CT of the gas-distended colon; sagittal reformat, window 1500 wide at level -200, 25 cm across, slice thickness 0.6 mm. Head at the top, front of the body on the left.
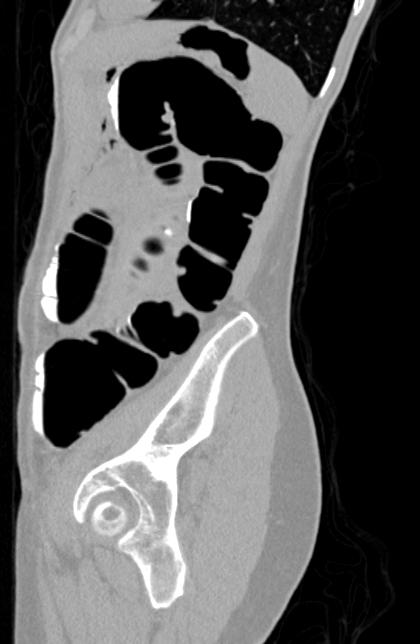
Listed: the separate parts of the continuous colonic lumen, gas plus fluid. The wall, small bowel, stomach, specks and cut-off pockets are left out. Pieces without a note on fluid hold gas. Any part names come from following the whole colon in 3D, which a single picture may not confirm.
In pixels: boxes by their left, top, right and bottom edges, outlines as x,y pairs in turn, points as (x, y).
Position: prone (lying on the front), as the fluid layers on the anterior side.
The plane lies 7 cm left of the midline. 9 separate pieces of colon lumen.
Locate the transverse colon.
Outline (95,331,108,333,152,356,156,369,150,379,137,387,130,387,113,370,124,388,121,399,88,429,78,431,78,437,67,446,56,446,33,424,37,361,58,341,88,341,97,345,99,340,92,335), 4.7 cm wide, fluid fills about 10%, tagged bright, near 740 HU, up to 8 mm deep, fluid at (l=32, t=355, r=45, b=434); outline (68,234,98,244,105,252,92,297,83,312,71,322,62,322,59,318,51,320,47,317,42,303,48,289,58,280,60,248), 2.5 cm wide, 15% of it is fluid, tagged bright, near 1040 HU, up to 10 mm deep, fluid at (l=42, t=281, r=58, b=320); outline (85,214,96,217,97,219,106,222,111,227,111,237,109,242,98,242,88,235,76,232,74,228,75,222), 1.2 cm wide; (l=148, t=146, r=176, b=163), 0.8 cm wide; (l=156, t=164, r=179, b=178), 0.8 cm wide.
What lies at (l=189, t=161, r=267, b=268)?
Descending colon, 3.1 cm wide, gas, with bright residue at its wall.
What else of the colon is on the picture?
Descending colon running into the splenic flexure, outline (176,57,196,60,210,70,234,90,251,120,262,120,278,130,281,145,268,170,257,170,240,158,200,155,188,148,179,140,175,112,166,99,160,119,168,128,158,134,170,135,167,143,138,150,116,129,108,99,115,80,137,62), 4.2 cm wide, a little fluid, contrast-tagged, about 920 HU, up to 7 mm deep, fluid at (l=108, t=80, r=119, b=129).
Junction of the sigmoid and descending colon, (l=132, t=301, r=198, b=357), 2.4 cm wide.
Descending colon, outline (186,246,190,246,211,263,227,269,231,274,223,297,214,298,211,301,215,306,212,310,200,310,194,307,179,287,178,278,187,272,187,268,180,265,178,259), 2.4 cm wide.